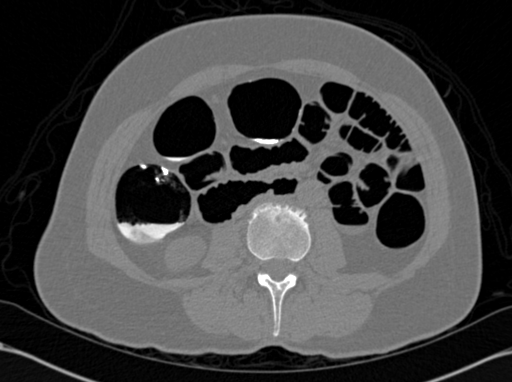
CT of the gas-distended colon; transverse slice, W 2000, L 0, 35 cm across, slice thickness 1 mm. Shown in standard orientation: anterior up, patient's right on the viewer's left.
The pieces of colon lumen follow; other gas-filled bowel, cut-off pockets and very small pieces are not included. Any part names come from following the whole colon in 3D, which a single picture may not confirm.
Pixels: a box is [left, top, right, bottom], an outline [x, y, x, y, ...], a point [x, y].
Patient supine: fluid settles along the posterior wall.
The slice lies about 4 cm above the iliac crests. 4 separate pieces of colon lumen.
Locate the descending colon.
On the patient's left, [376, 193, 423, 247], 3.1 cm wide, filled with gas.
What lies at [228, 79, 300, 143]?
Transverse colon, 4.2 cm wide, about 5% fluid, tagged (1510 HU), up to 4 mm deep, fluid at [252, 138, 281, 143].
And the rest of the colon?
Ascending colon, on the patient's right, [116, 165, 189, 243], 4.0 cm wide, 25% of it is fluid, contrast-tagged, about 700 HU, fluid at [118, 210, 186, 243].
Transverse colon, on the patient's right, [154, 96, 214, 161], 3.6 cm wide, about 5% fluid, contrast-tagged, about 710 HU, up to 4 mm deep, fluid at [165, 156, 187, 161].
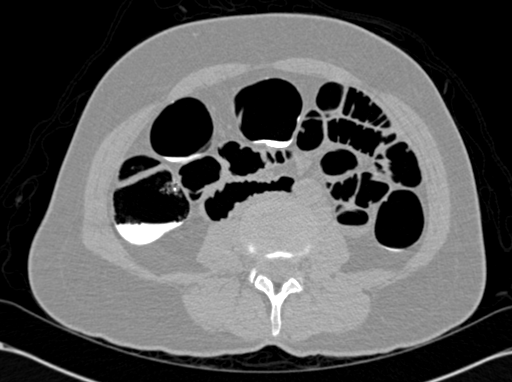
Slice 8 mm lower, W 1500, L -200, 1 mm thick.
5 separate pieces of colon lumen.
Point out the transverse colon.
On the patient's right, [151, 98, 212, 161], 3.6 cm wide, about 5% fluid, tagged (550 HU), up to 6 mm deep, fluid at [163, 153, 195, 161]; near the midline, [235, 79, 301, 147], 3.8 cm wide, 5% of it is fluid, contrast-tagged, about 2050 HU, up to 6 mm deep, fluid at [253, 139, 290, 147].
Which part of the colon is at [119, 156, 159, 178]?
Ascending colon, 1.0 cm wide, filled with gas.
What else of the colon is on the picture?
Ascending colon, on the patient's right, [114, 171, 188, 244], 3.7 cm wide, 30% of it is fluid, contrast-tagged, about 780 HU, up to 21 mm deep, fluid at [116, 215, 186, 244].
Descending colon, on the patient's left, [375, 190, 423, 247], 3.1 cm wide, gas-filled, no fluid.
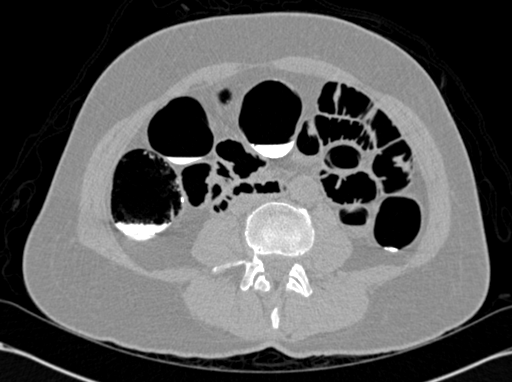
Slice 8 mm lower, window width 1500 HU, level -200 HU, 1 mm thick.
4 separate pieces of colon lumen.
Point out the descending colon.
On the patient's left, [374, 197, 419, 248], 3.0 cm wide, gas, with bright residue at its wall.
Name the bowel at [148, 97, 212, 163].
Transverse colon, 3.9 cm wide, 5% of it is fluid, tagged (870 HU), up to 5 mm deep, fluid at [166, 156, 201, 163].
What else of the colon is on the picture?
Ascending colon, on the patient's right, [112, 149, 179, 240], 4.0 cm wide, fluid fills about 20%, contrast-tagged, about 760 HU, up to 19 mm deep, fluid at [115, 213, 169, 240].
Transverse colon, near the midline, [239, 81, 300, 157], 3.9 cm wide, 15% of it is fluid, tagged (1060 HU), up to 12 mm deep, fluid at [251, 140, 293, 157].